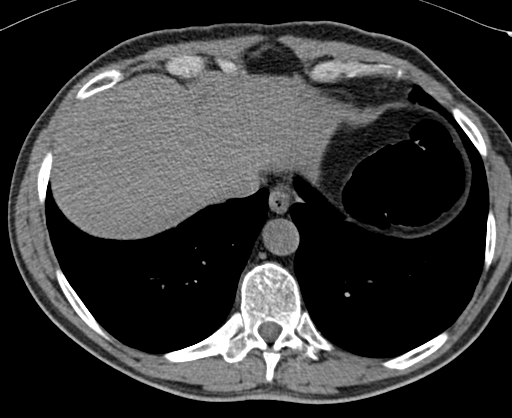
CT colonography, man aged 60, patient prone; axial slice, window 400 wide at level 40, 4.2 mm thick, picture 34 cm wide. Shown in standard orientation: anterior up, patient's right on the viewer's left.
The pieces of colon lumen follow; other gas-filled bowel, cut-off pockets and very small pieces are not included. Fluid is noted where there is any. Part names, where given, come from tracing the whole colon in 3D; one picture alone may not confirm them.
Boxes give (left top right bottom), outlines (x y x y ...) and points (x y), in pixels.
Height: about 21 cm above the top of the iliac crests. Colon lumen: one piece.
Splenic flexure, on the patient's left, at (344 123 461 225): 4.7 cm wide.